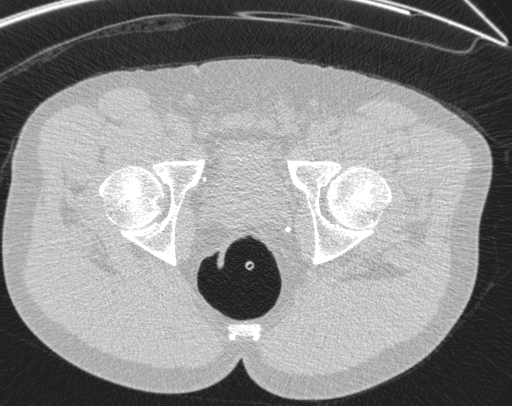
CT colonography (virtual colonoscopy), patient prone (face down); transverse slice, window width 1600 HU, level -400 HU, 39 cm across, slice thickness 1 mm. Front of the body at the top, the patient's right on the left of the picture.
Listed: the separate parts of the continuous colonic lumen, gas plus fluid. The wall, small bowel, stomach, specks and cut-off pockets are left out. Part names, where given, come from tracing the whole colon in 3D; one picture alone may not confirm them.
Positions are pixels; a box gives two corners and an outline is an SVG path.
The slice lies about 13 cm below the top of the iliac crests. Colon lumen: one piece.
1. Rectum, near the midline: x1=198 y1=237 x2=280 y2=319; 4.7 cm wide; no fluid.
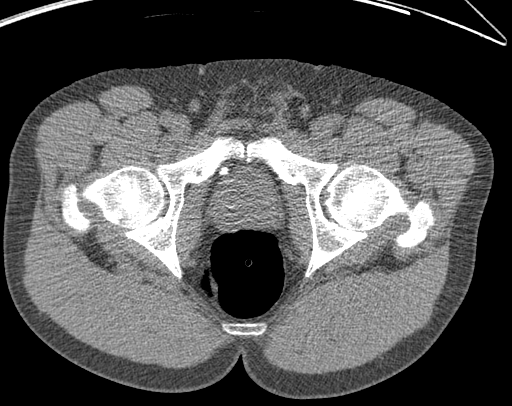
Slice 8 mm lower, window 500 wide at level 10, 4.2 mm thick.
One piece of colon lumen.
1. Rectum, near the midline: x1=212 y1=231 x2=282 y2=316; 4.9 cm wide; gas only.
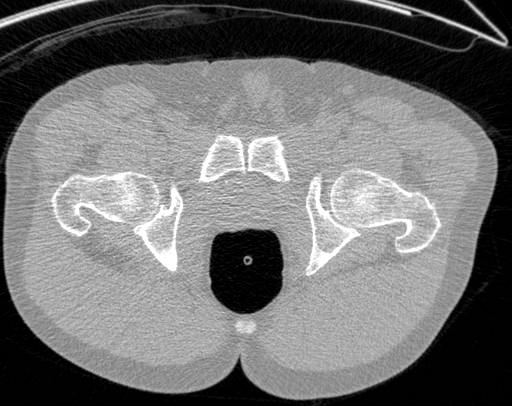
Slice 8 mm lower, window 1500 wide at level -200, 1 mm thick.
The open lumen of the colon shows in one place.
1. Rectum, near the midline: x1=210 y1=230 x2=282 y2=312; 5.3 cm wide; filled with gas.